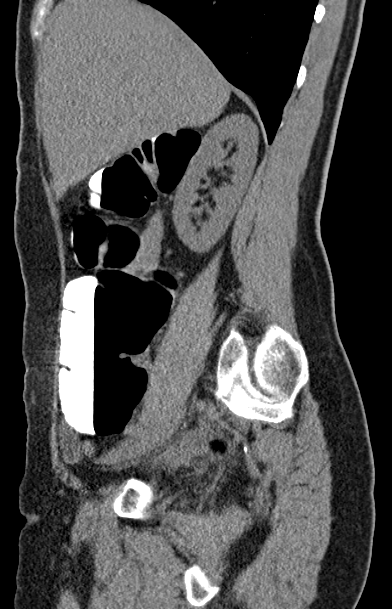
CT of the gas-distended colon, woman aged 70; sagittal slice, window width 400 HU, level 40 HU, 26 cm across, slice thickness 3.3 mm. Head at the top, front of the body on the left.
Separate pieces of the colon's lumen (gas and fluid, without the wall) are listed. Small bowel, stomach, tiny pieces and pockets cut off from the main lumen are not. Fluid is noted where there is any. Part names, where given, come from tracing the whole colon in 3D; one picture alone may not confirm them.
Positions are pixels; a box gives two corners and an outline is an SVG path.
Patient prone (lying on the front): fluid settles along the front wall.
The plane lies 5 cm right of the midline. Colon lumen: 5 pieces.
Cecum near the ascending colon at x1=60 y1=271 x2=170 y2=433: 4.9 cm wide, 40% of it is fluid, tagged bright, near 730 HU, up to 25 mm deep, fluid at x1=60 y1=276 x2=97 y2=433. Transverse colon at x1=71 y1=216 x2=103 y2=266: 1.8 cm wide, almost all gas. Transverse colon near the hepatic flexure at outline M126 157L132 160L154 192L153 198L146 193L141 194L147 204L144 212L138 215L120 212L102 204L98 206L93 203L90 193L91 177L101 169L113 168L118 160Z: 2.8 cm wide, about 15% fluid, tagged bright, near 870 HU, up to 11 mm deep, fluid at x1=89 y1=169 x2=104 y2=206. Transverse colon at x1=107 y1=227 x2=135 y2=265: 1.6 cm wide. Hepatic flexure at outline M180 130L194 132L198 136V142L181 175L171 189L163 190L160 187V182L165 178V175L161 172L158 163L156 141L163 135L177 139Z: 2.1 cm wide.